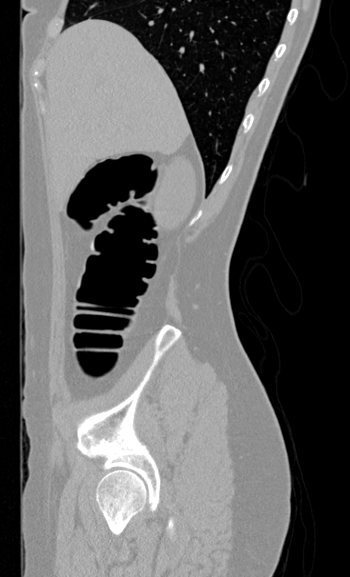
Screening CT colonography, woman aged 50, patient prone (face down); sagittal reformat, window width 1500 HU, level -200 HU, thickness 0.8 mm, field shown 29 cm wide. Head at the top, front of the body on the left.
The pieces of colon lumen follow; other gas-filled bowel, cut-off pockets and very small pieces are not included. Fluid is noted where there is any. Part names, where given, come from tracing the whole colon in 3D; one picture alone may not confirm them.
In pixels: boxes by their left, top, right and bottom edges, outlines as x,y pairs in turn, points as (x, y).
The plane lies 8 cm right of the midline. The open lumen of the colon shows in 5 places.
1. Colonic loop: outline (135,154,150,158,149,168,156,170,149,191,135,198,136,190,132,188,127,199,118,200,115,205,107,203,107,210,88,221,91,224,89,228,84,228,69,216,70,197,89,170,108,159,117,160); 3.5 cm wide.
2. Colonic loop: (l=74, t=314, r=128, b=329); 1.1 cm wide.
3. Colonic loop: (l=74, t=332, r=122, b=347); 1.3 cm wide.
4. Colonic loop: outline (128,206,149,213,155,225,151,228,156,237,141,239,156,246,156,258,144,261,155,265,154,272,150,277,141,277,147,286,135,296,134,306,125,307,132,310,130,314,78,308,105,307,79,301,77,291,88,258,101,254,95,248,97,235,103,231,112,234,114,229,108,226,109,222,117,215,125,215,121,210); 4.7 cm wide.
5. Colonic loop: (l=77, t=351, r=116, b=375); 2.0 cm wide.